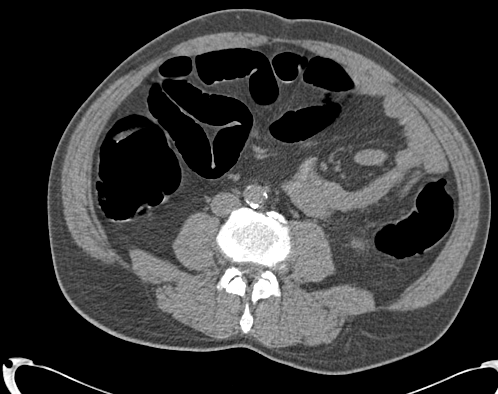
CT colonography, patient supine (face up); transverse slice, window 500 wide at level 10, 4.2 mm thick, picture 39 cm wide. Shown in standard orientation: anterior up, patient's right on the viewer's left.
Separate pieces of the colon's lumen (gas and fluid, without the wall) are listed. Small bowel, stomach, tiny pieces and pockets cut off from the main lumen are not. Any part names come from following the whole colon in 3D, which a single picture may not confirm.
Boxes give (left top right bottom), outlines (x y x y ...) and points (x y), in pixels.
The slice lies about 2 cm above the top of the iliac crests. 3 separate pieces of colon lumen.
| Part | Side | Place | Width | Content |
| --- | --- | --- | --- | --- |
| ascending colon near the hepatic flexure | on the patient's right | (97 131 179 218) | 4.8 cm | no fluid |
| ascending colon | on the patient's right | (111 117 146 132) | 0.5 cm | gas-filled, no fluid |
| descending colon | on the patient's left | outline (441 180 444 181 441 188 449 199 446 206 452 212 446 230 431 244 411 254 397 256 381 249 376 241 377 236 389 226 395 228 399 223 408 220 414 213 419 216 417 200 420 194 429 185) | 2.6 cm | no fluid |